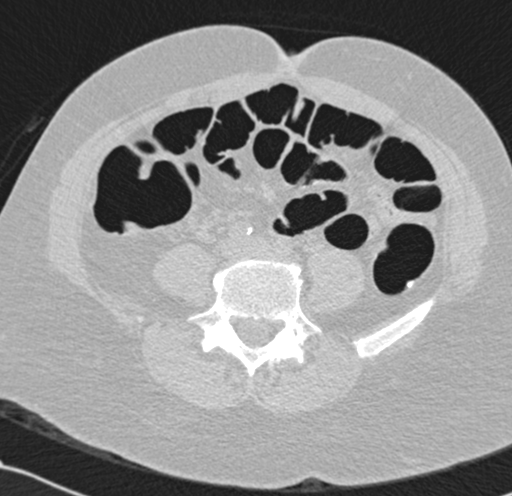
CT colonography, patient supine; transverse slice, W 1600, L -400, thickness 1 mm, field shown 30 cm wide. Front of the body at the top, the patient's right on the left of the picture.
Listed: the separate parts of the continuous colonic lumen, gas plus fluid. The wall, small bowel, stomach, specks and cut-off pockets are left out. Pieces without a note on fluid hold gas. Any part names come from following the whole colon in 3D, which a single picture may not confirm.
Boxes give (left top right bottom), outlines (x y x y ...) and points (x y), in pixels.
Height: at the top of the iliac crests. 3 separate pieces of colon lumen.
Upper cecum or lowest ascending colon, on the patient's right, at (94 146 190 232): 2.9 cm wide. Cecum, on the patient's right, at (187 164 198 184): 0.6 cm wide. Descending colon near the sigmoid colon, on the patient's left, at (374 224 433 293): 2.6 cm wide.